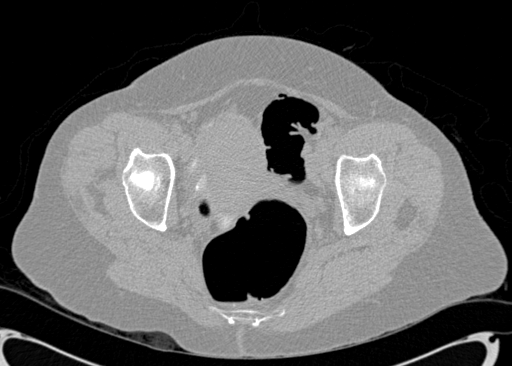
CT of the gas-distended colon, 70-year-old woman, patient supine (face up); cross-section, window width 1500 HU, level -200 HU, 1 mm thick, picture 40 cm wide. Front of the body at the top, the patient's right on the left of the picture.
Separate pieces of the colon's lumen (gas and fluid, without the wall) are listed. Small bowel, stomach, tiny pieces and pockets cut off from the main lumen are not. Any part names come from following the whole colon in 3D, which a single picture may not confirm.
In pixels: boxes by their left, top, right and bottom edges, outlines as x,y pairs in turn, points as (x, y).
The slice lies about 12 cm below the iliac crests. Colon lumen: 2 pieces.
1. Colonic loop, across the midline: (l=203, t=201, r=305, b=300); 5.8 cm wide; gas only.
2. Colonic loop, near the midline: outline (280,94,307,102,318,113,317,120,309,124,315,129,313,133,298,120,289,124,296,130,290,130,288,134,299,135,303,139,299,152,304,171,304,178,301,180,291,179,293,176,289,172,276,172,273,167,268,169,266,151,272,147,265,143,262,134,263,114,273,101,285,98); 2.4 cm wide; filled with gas.
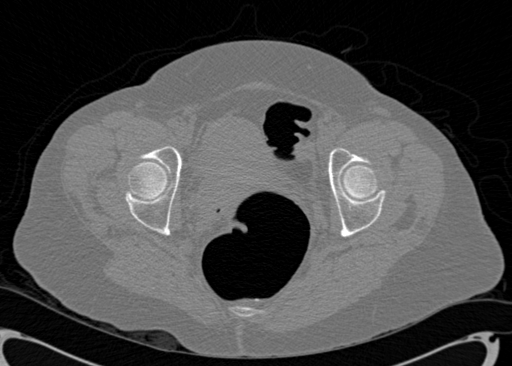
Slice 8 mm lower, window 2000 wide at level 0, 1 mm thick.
The open lumen of the colon shows in 2 places.
1. Colonic loop, across the midline: (l=202, t=192, r=309, b=299); 5.2 cm wide; gas-filled, no fluid.
2. Colonic loop, near the midline: outline (277,103,303,107,310,112,309,118,305,121,297,118,293,120,299,128,309,132,307,135,299,131,293,133,298,140,291,146,292,149,289,154,293,156,290,158,280,157,275,153,278,147,269,145,267,142,269,138,264,130,266,113,271,106); 2.4 cm wide; no fluid.
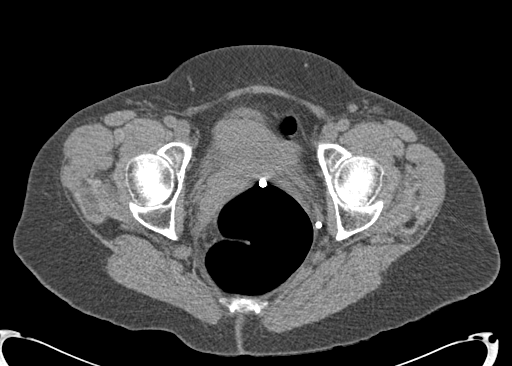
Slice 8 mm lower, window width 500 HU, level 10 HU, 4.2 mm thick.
Colon lumen: 2 pieces.
1. Colonic loop, across the midline: (l=207, t=187, r=311, b=293); 4.8 cm wide; gas-filled; some tagged residue lies along the wall.
2. Colonic loop, near the midline: (l=284, t=119, r=294, b=132); 0.7 cm wide; no fluid.